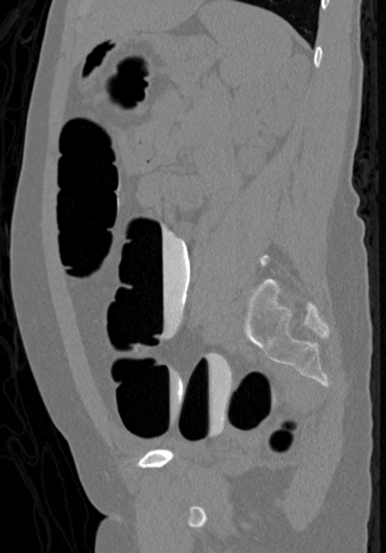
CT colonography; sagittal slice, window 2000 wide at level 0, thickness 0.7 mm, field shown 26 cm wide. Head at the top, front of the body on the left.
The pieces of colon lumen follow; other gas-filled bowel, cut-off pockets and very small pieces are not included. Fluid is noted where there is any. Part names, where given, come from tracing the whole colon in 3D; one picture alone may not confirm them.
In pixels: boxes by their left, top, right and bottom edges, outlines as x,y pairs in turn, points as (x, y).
Patient supine: fluid settles along the back wall.
The plane lies 4 cm left of the midline. 7 separate pieces of colon lumen.
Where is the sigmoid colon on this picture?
(l=112, t=358, r=183, b=437), 4.0 cm wide, fluid fills about 15%, tagged bright, near 340 HU, up to 11 mm deep, fluid at (l=167, t=367, r=183, b=416); (l=179, t=355, r=232, b=440), 2.9 cm wide, fluid fills about 50%, tagged bright, near 410 HU, up to 19 mm deep, fluid at (l=205, t=355, r=232, b=437); (l=229, t=373, r=277, b=429), 2.6 cm wide, 10% of it is fluid, untagged (50 HU), up to 6 mm deep, fluid at (l=269, t=380, r=277, b=404).
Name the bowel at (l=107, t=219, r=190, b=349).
Transverse colon, 4.4 cm wide, 30% of it is fluid, contrast-tagged, about 470 HU, up to 22 mm deep, fluid at (l=158, t=222, r=190, b=342).
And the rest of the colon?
Transverse colon, (l=57, t=118, r=120, b=275), 3.9 cm wide, almost all gas.
Splenic flexure, (l=110, t=59, r=147, b=107), 2.1 cm wide.
Rectum, (l=270, t=430, r=291, b=450), 1.2 cm wide.